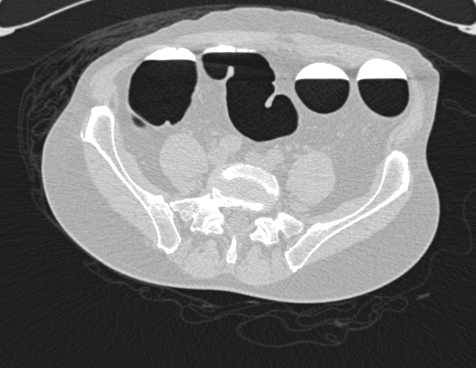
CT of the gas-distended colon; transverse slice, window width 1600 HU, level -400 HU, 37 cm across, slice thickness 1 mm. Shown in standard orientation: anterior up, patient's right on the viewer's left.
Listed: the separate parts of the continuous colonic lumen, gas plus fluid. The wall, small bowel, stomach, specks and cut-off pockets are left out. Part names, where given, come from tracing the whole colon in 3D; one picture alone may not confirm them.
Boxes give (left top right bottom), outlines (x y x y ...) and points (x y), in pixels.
The fluid lies against the front wall of the bowel, so the patient is prone (face down).
Level: about 3 cm below the top of the iliac crests. 4 separate pieces of colon lumen.
1. Colonic loop, on the patient's right: (129 47 196 124); 4.8 cm wide; 15% of it is fluid, contrast-tagged, about 850 HU, up to 12 mm deep, fluid at (145 47 194 61).
2. Colonic loop, near the midline: outline (219 46 254 50 265 59 274 79 270 82 273 91 263 105 269 108 277 95 288 98 296 113 292 132 256 140 234 125 229 115 226 84 235 74 235 68 229 64 224 76 215 78 206 71 202 59 205 50); 3.2 cm wide; about 5% fluid, tagged (750 HU), up to 7 mm deep, fluid at (205 46 248 54).
3. Colonic loop, on the patient's left: (295 63 348 112); 3.8 cm wide; 30% of it is fluid, tagged bright, near 940 HU, up to 14 mm deep, fluid at (296 63 348 80).
4. Colonic loop, on the patient's left: (357 59 408 115); 3.7 cm wide; fluid fills about 35%, tagged bright, near 980 HU, up to 19 mm deep, fluid at (357 59 405 82).